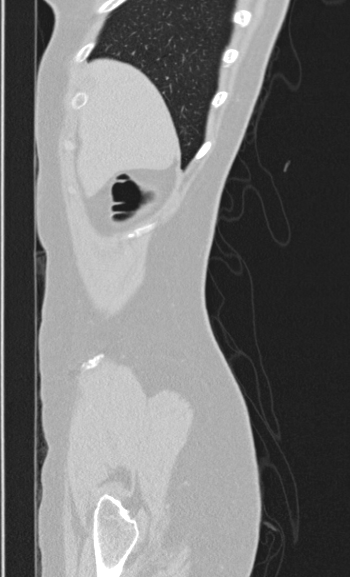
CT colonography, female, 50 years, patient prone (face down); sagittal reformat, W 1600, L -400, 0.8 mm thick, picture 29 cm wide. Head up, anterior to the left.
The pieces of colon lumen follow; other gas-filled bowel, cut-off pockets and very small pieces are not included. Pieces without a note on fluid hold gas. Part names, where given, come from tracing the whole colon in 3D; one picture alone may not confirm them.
In pixels: boxes by their left, top, right and bottom edges, outlines as x,y pairs in turn, points as (x, y).
The plane lies 11 cm right of the midline. One piece of colon lumen.
1. Loop of colon: (l=112, t=181, r=143, b=211); 1.7 cm wide.